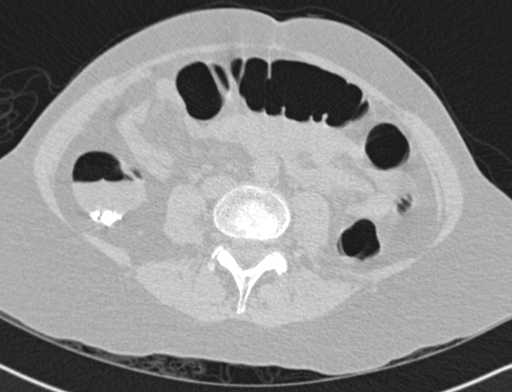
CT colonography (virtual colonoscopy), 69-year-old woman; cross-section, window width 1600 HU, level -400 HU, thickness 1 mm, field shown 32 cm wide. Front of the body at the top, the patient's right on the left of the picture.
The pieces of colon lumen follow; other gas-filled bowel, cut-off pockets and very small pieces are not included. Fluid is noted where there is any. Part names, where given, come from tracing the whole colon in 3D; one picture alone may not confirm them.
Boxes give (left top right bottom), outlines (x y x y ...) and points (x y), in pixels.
Patient supine (face up): fluid settles along the back wall.
The slice lies about 1 cm above the iliac crests. The open lumen of the colon shows in 5 places.
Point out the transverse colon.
On the patient's right, (177 62 221 119), 2.2 cm wide; on the patient's left, (240 58 367 125), 3.2 cm wide; on the patient's left, (366 124 407 168), 2.4 cm wide.
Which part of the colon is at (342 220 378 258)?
Descending colon near the sigmoid colon, 1.9 cm wide.
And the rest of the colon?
Ascending colon near the hepatic flexure, on the patient's right, (73 152 142 223), 3.3 cm wide, about 70% fluid, up to 31 mm deep, fluid at (73 175 142 223).